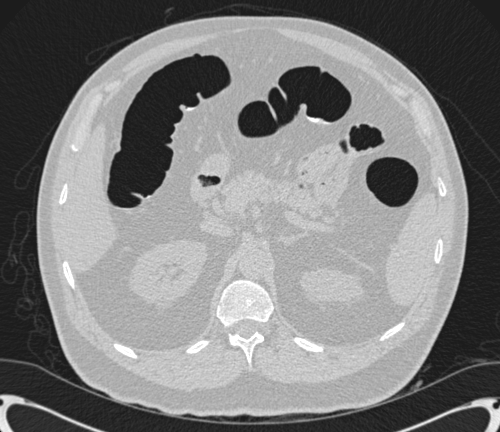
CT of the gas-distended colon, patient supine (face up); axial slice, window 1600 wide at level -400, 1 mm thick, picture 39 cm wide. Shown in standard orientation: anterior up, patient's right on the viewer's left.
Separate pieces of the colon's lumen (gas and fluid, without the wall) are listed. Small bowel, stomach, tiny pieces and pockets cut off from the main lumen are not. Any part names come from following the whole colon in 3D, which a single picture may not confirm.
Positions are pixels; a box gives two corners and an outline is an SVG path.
Height: about 12 cm above the top of the iliac crests. 3 separate pieces of colon lumen.
1. Transverse colon running into the right colic (hepatic) flexure, on the patient's right: outline M195 54L220 59L229 82L207 97L197 91L198 102L193 106L178 105L182 114L172 124L170 142L164 144L172 154L161 183L145 196L131 191L139 199L133 206L114 204L108 195L110 171L121 150L123 124L131 104L154 73Z; 3.9 cm wide; gas only.
2. Transverse colon, on the patient's left: outline M303 67H317L321 74L326 72L345 88L350 96L345 112L326 123L314 122L308 118L307 104L301 102L292 118L273 132L258 136L242 133L239 115L250 103L264 102L272 118L278 120L269 101L270 91L276 88L286 102L287 94L279 80L289 70Z; 3.3 cm wide; a little fluid, tagged bright, near 340 HU, up to 6 mm deep, fluid at x1=308 y1=116 x2=327 y2=123.
3. Descending colon near the left colic (splenic) flexure, on the patient's left: x1=367 y1=158 x2=417 y2=205; 3.6 cm wide; gas only.